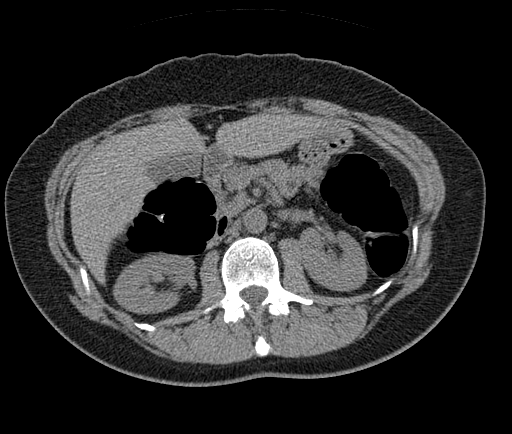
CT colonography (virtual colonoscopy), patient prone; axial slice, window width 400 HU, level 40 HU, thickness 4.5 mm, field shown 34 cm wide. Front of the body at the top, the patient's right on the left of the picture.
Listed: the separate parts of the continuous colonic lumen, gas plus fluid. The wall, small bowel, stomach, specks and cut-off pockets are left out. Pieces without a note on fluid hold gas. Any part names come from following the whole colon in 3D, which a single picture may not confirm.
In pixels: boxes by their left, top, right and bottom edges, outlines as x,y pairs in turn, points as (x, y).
The slice lies about 8 cm above the iliac crests. The open lumen of the colon shows in 3 places.
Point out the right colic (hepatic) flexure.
On the patient's right, (l=130, t=179, r=214, b=253), 3.0 cm wide.
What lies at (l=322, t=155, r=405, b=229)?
Left colic (splenic) flexure running into the transverse colon, 3.5 cm wide.
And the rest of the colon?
Left colic (splenic) flexure, on the patient's left, (l=368, t=238, r=406, b=275), 2.1 cm wide.